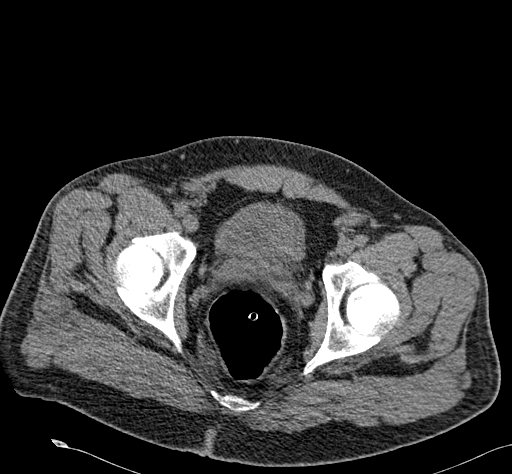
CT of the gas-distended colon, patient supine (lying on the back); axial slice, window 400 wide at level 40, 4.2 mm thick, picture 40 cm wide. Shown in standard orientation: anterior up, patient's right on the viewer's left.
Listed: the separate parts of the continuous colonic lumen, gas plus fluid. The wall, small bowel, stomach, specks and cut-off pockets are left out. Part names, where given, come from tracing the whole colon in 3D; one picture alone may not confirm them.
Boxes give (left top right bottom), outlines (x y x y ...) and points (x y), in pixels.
Level: about 14 cm below the iliac crests. Colon lumen: one piece.
1. Rectum, near the midline: (210 293 281 377); 4.9 cm wide; filled with gas.
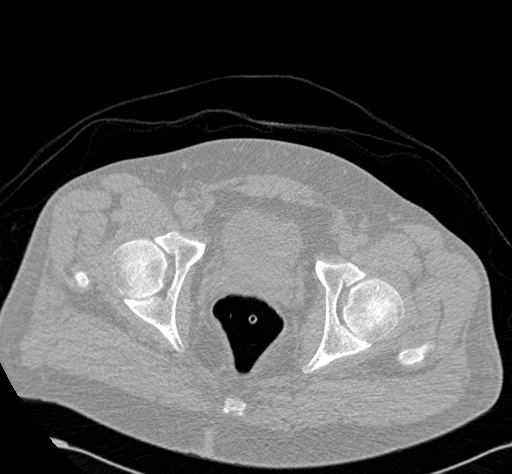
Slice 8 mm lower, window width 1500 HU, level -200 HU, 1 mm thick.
The open lumen of the colon shows in one place.
1. Rectum, near the midline: outline (228 296 254 298 263 302 282 321 281 329 247 371 239 371 236 367 227 333 213 312 215 304); 3.9 cm wide; gas only.
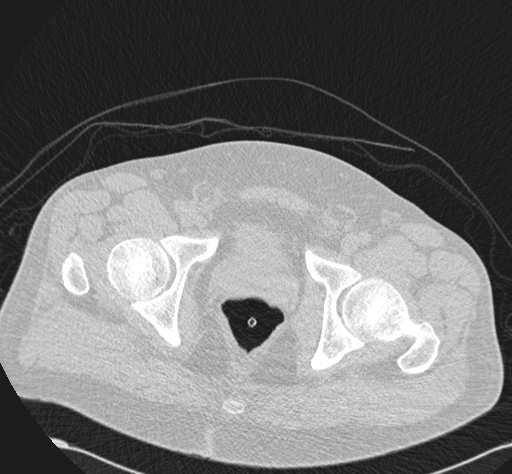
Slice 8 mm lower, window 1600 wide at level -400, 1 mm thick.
One piece of colon lumen.
1. Rectum, near the midline: outline (246 299 262 301 271 309 277 309 282 314 282 320 274 326 267 337 248 351 239 344 229 318 222 307 227 301 235 302); 3.4 cm wide; gas only.